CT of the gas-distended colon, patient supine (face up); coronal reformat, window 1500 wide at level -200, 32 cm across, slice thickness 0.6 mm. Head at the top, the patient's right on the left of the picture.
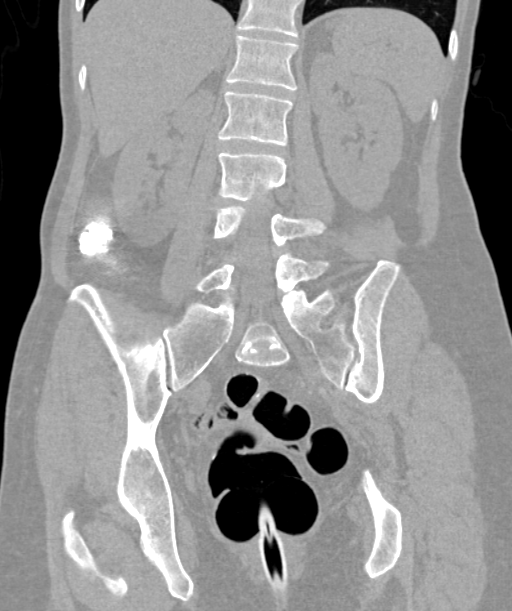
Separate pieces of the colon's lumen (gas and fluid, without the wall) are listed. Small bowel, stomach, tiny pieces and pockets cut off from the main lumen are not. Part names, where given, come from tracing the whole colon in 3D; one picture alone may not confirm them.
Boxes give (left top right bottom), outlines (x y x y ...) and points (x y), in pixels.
5 separate pieces of colon lumen.
Ascending colon near the hepatic flexure, on the patient's right, at (80 218 111 254): 1.4 cm wide, filled with fluid, contrast-tagged, about 1680 HU. Rectum, near the midline, at outline (237 433 250 436 253 445 244 444 234 450 235 454 276 452 290 461 300 477 293 477 309 487 316 501 316 515 309 528 294 534 278 529 272 510 262 499 257 510 256 533 244 540 223 533 216 512 231 490 225 488 214 497 209 472 223 443): 3.0 cm wide, gas-filled; some tagged residue lies along the wall. Sigmoid colon, near the midline, at (227 375 256 406): 1.6 cm wide, gas only. Sigmoid colon, near the midline, at outline (269 392 276 393 284 398 283 415 288 414 295 405 306 412 309 423 304 435 298 439 283 439 275 436 255 418 254 410): 1.7 cm wide, gas-filled, no fluid. Rectosigmoid region at (307 428 347 473): 2.2 cm wide, no fluid.